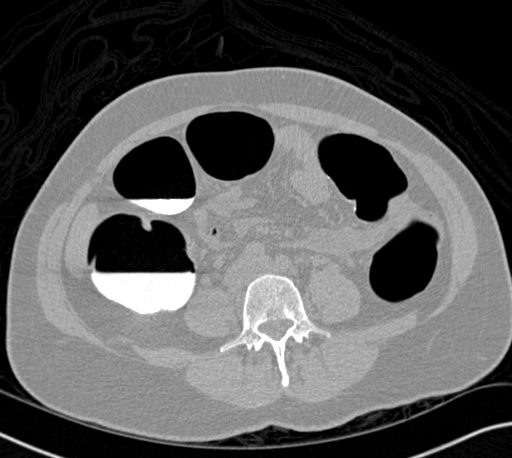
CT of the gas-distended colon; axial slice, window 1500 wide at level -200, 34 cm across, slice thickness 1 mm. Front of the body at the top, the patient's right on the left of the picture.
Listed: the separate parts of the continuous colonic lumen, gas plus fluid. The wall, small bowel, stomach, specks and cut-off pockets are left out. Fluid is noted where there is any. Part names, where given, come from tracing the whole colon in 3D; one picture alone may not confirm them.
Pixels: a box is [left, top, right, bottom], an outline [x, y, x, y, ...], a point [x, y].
Position: supine (face up), as the fluid layers on the back side.
Height: about 1 cm above the top of the iliac crests. 5 separate pieces of colon lumen.
Ascending colon, on the patient's right, at [88, 215, 194, 313]: 5.4 cm wide, 40% of it is fluid, tagged bright, near 680 HU, up to 29 mm deep, fluid at [92, 270, 194, 313]. Transverse colon, on the patient's right, at [113, 137, 194, 214]: 4.6 cm wide, 15% of it is fluid, tagged bright, near 1470 HU, up to 13 mm deep, fluid at [130, 196, 193, 214]. Transverse colon, on the patient's right, at [186, 112, 273, 179]: 4.4 cm wide. Transverse colon, on the patient's left, at outline [337, 134, 359, 136, 383, 147, 405, 177, 405, 188, 387, 200, 384, 213, 377, 219, 359, 217, 357, 200, 348, 198, 321, 165, 320, 143]: 3.9 cm wide. Descending colon, on the patient's left, at [370, 222, 437, 301]: 3.8 cm wide.